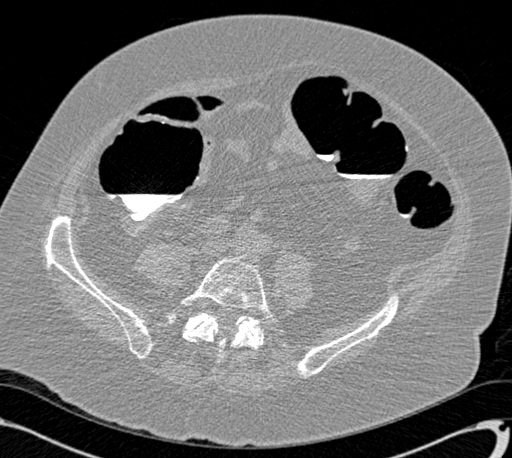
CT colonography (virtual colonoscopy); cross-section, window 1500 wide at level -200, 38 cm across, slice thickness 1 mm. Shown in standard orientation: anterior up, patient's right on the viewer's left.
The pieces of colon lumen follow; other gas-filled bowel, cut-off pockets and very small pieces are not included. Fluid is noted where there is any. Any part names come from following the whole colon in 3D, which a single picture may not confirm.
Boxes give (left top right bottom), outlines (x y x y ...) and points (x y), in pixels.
Patient supine (lying on the back): fluid settles along the posterior wall.
Level: about 2 cm below the iliac crests. 4 separate pieces of colon lumen.
Colonic loop, on the patient's right, at (99 120 202 220): 6.2 cm wide, about 15% fluid, tagged bright, near 2090 HU, fluid at (107 192 181 220). Colonic loop, on the patient's right, at outline (175 97 185 97 190 99 195 104 195 109 198 113 197 117 190 120 172 118 157 112 140 113 158 101): 1.7 cm wide. Colonic loop, on the patient's left, at outline (318 77 343 79 346 86 341 92 347 96 347 106 355 92 374 99 381 115 371 122 372 129 381 122 398 129 405 156 391 176 345 177 336 166 341 160 339 149 318 153 313 148 299 127 291 103 304 81): 4.0 cm wide, a little fluid, tagged bright, near 880 HU, up to 4 mm deep, fluid at (340 173 390 178). Colonic loop, on the patient's left, at (395 171 452 227): 2.5 cm wide.